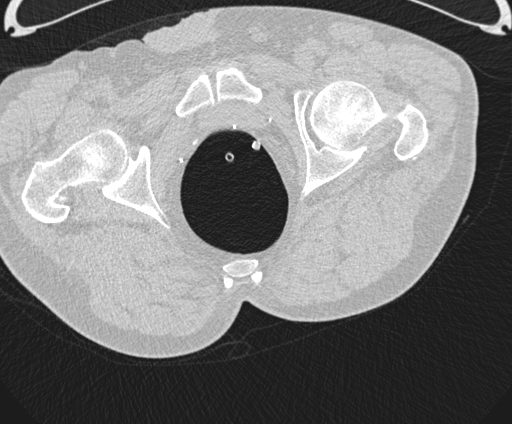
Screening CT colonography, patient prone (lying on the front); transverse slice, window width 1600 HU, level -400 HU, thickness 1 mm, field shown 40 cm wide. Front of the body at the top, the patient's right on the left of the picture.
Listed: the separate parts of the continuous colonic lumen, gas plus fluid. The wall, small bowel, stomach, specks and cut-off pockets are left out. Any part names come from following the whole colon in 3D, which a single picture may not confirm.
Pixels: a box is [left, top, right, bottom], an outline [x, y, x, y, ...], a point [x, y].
The slice lies about 17 cm below the top of the iliac crests. Colon lumen: one piece.
Rectum, near the midline, at [181, 131, 287, 253]: 8.0 cm wide, gas-filled; some tagged residue lies along the wall.